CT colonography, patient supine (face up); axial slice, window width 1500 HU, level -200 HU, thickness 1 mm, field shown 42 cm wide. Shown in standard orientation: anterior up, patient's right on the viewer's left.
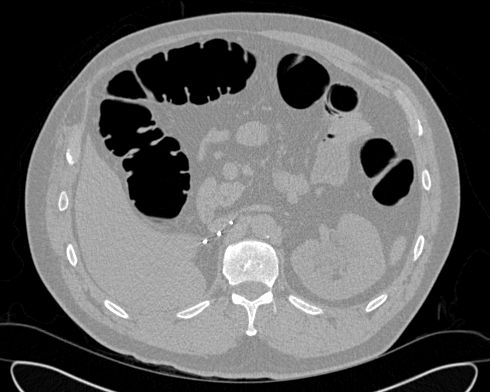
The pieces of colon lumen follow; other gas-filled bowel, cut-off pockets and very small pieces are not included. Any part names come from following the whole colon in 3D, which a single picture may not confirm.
Positions are pixels; a box gives two corners and an outline is an SVG path.
The slice lies about 12 cm above the iliac crests. The open lumen of the colon shows in 6 places.
1. Right colic (hepatic) flexure running into the ascending colon, on the patient's right: outline M104 100L147 109L149 120L154 123L139 126L135 131L141 134L159 129L162 135L151 140L150 146L165 137L178 143L179 148L169 153L176 156L181 152L187 159L188 168L178 171L189 175V187L181 190L186 196L176 215H148L130 197L127 180L133 171L126 170L123 161L131 159L140 148L132 147L117 155L107 147L105 141L112 135L103 136L99 124Z; 4.4 cm wide; gas-filled, no fluid.
2. Transverse colon running into the right colic (hepatic) flexure, on the patient's right: x1=107 y1=71 x2=145 y2=98; 2.0 cm wide; gas only.
3. Transverse colon, on the patient's right: x1=136 y1=39 x2=255 y2=104; 3.7 cm wide; gas only.
4. Transverse colon, on the patient's left: x1=277 y1=54 x2=328 y2=108; 3.5 cm wide; no fluid.
5. Descending colon near the left colic (splenic) flexure, on the patient's left: x1=361 y1=139 x2=394 y2=176; 2.4 cm wide; gas-filled, no fluid.
6. Descending colon, on the patient's left: outline M403 160L410 161L412 166V179L407 193L392 204L379 202L373 195L375 187Z; 2.3 cm wide; no fluid.
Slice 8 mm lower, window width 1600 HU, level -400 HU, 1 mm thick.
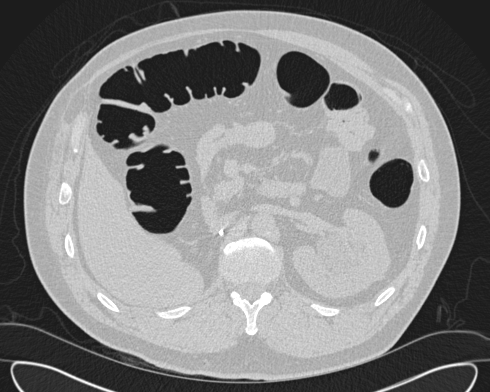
5 separate pieces of colon lumen.
1. Right colic (hepatic) flexure, on the patient's right: outline M101 105H114L147 114L152 117L154 125L150 130L148 125L144 124L141 128L142 135L130 132L127 137L133 144L127 147H116L115 144L119 142L117 138L107 141L104 139L105 135L103 133L99 134L97 131V124L102 122L98 118Z; 2.7 cm wide; no fluid.
2. Transverse colon near the right colic (hepatic) flexure, on the patient's right: outline M223 41L233 43L236 52L240 51L239 43L244 44L259 56L254 79L250 84L242 81L243 90L238 95L226 96L225 86L218 93L214 85L213 95L208 97L205 92L203 97L196 98L186 85L188 101L177 104L164 92L170 105L162 111H155L145 101L137 104L100 95L102 85L121 69L127 72L126 67H130L141 85L140 77L146 80L144 70L138 66L141 61L178 50L187 57L191 49L195 51L215 42L223 46Z; 3.6 cm wide; gas-filled, no fluid.
3. Ascending colon near the right colic (hepatic) flexure, on the patient's right: x1=126 y1=146 x2=190 y2=232; 3.7 cm wide; gas-filled, no fluid.
4. Transverse colon, on the patient's left: x1=277 y1=52 x2=328 y2=106; 3.5 cm wide; no fluid.
5. Descending colon, on the patient's left: x1=370 y1=159 x2=412 y2=206; 3.3 cm wide; filled with gas.
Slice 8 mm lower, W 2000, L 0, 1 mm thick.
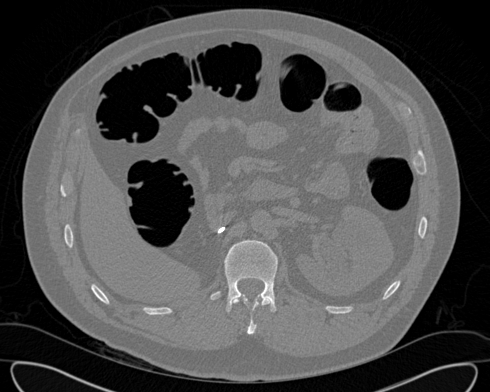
Colon lumen: 6 pieces.
1. Transverse colon running into the right colic (hepatic) flexure, on the patient's right: outline M172 53L181 56L188 67L190 84L186 86L190 95L180 100L176 94L167 92L165 95L176 104L165 116L156 114L146 103L142 106L158 124L156 133L148 140L137 141V131L131 134L132 141L105 137L101 132L109 129L100 127L103 122L96 118L101 102L108 97L101 92L104 85L124 67L132 71L133 65L140 67L146 61Z; 3.6 cm wide; filled with gas.
2. Ascending colon near the right colic (hepatic) flexure, on the patient's right: x1=128 y1=159 x2=193 y2=246; 4.5 cm wide; gas-filled, no fluid.
3. Transverse colon, on the patient's right: x1=192 y1=60 x2=198 y2=81; 0.3 cm wide; no fluid.
4. Transverse colon, near the midline: x1=197 y1=42 x2=261 y2=100; 3.4 cm wide; gas-filled, no fluid.
5. Transverse colon, on the patient's left: x1=280 y1=55 x2=325 y2=111; 3.2 cm wide; filled with gas.
6. Descending colon, on the patient's left: x1=368 y1=158 x2=412 y2=209; 3.2 cm wide; filled with gas.